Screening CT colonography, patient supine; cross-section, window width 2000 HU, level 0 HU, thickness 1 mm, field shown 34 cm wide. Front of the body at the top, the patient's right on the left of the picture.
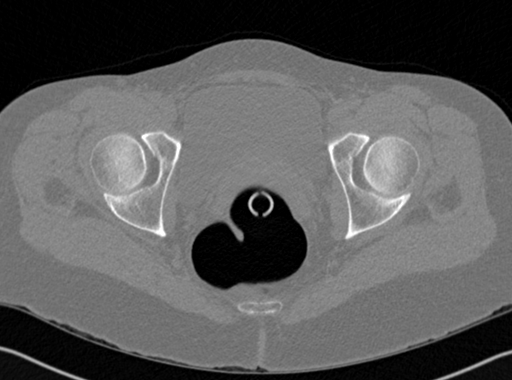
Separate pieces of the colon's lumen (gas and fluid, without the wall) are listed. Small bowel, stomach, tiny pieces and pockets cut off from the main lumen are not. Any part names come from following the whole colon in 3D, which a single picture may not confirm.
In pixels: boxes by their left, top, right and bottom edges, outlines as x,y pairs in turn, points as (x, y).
The slice lies about 14 cm below the top of the iliac crests. The open lumen of the colon shows in one place.
Rectum, across the midline, at outline (254,189,246,202,251,214,265,218,274,208,269,192,279,197,304,234,305,255,293,272,279,279,239,281,228,287,214,285,195,268,194,242,204,229,217,223,225,224,242,242,244,232,234,222,231,208,238,196): 4.2 cm wide, gas-filled; some tagged residue lies along the wall.
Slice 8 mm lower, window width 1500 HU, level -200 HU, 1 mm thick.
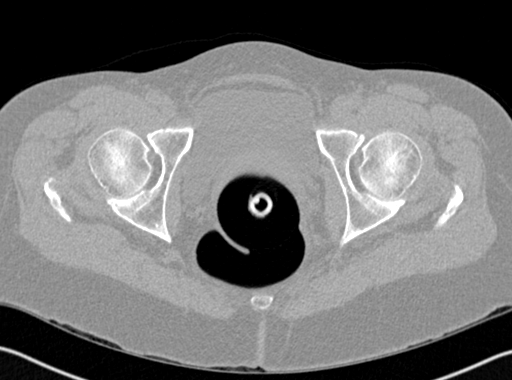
The open lumen of the colon shows in one place.
Rectum, across the midline, at (l=197, t=177, r=304, b=286) (less an island that is not lumen, at outline (257,190,265,191,273,201,273,208,271,212,263,219,257,219,252,216,246,207,248,195,251,192,254,194)): 3.6 cm wide, gas, with bright residue at its wall.
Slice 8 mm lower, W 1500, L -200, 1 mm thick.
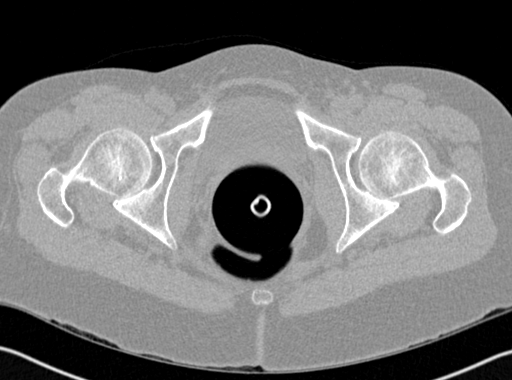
One piece of colon lumen.
Rectum, near the midline, at (l=213, t=167, r=302, b=279) (without the non-lumen island at outline (258,193,264,193,269,198,272,204,269,213,262,218,256,217,249,209,250,202)): 2.7 cm wide, gas, with bright residue at its wall.